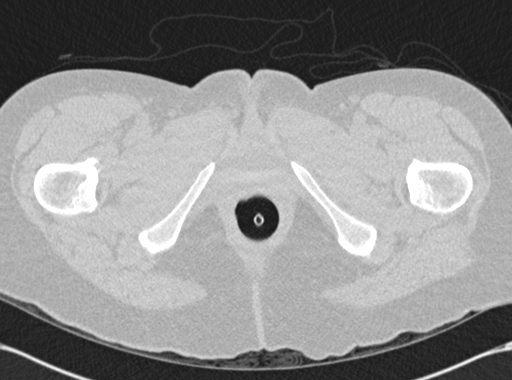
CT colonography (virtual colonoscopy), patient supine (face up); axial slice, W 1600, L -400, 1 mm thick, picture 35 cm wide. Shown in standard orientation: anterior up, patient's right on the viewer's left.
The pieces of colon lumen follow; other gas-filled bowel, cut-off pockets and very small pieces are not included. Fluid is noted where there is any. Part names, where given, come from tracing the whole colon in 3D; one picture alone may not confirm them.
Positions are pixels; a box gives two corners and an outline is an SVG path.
The slice lies about 21 cm below the top of the iliac crests. One piece of colon lumen.
1. Rectum, near the midline: x1=236 y1=198 x2=278 y2=238; 2.7 cm wide.